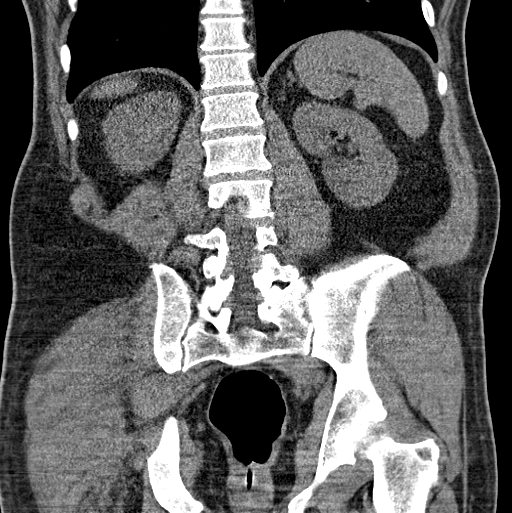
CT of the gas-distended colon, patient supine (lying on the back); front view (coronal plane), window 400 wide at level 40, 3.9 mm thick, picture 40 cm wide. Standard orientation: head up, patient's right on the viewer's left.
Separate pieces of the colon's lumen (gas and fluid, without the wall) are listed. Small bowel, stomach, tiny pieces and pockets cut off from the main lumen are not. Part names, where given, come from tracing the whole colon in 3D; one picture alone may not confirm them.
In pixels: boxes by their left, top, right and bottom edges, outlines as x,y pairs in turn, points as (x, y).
Colon lumen: one piece.
Rectum, near the midline, at (l=210, t=373, r=284, b=461): 5.3 cm wide, gas-filled, no fluid.